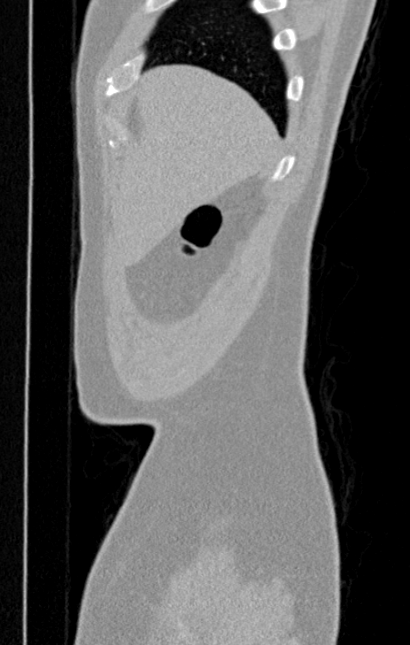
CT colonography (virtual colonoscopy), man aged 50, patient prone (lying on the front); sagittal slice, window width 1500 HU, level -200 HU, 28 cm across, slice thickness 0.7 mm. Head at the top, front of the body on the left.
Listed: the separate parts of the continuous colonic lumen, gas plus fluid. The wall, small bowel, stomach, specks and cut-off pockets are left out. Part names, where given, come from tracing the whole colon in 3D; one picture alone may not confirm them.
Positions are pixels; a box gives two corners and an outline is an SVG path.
The plane lies 15 cm right of the midline. Colon lumen: one piece.
1. Transverse colon near the hepatic flexure: x1=181 y1=206 x2=221 y2=246; 2.2 cm wide; no fluid.